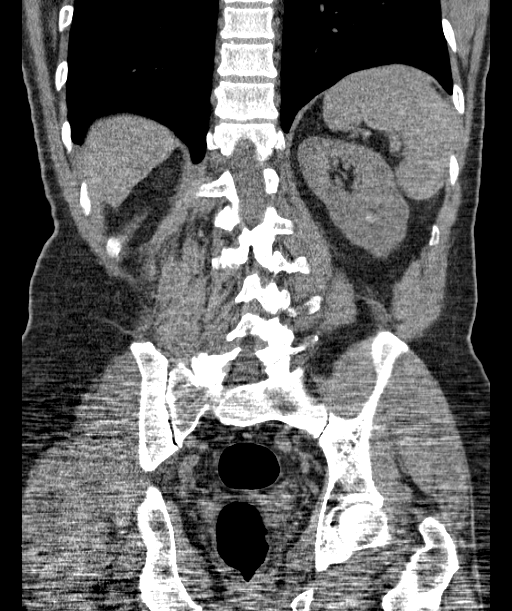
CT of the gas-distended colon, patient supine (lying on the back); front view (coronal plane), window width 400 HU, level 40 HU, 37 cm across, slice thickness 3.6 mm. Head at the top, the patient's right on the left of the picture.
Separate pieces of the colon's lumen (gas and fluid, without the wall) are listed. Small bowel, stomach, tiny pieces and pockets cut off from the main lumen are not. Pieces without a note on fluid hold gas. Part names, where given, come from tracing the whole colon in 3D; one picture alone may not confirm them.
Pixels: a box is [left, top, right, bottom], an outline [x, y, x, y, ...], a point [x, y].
The open lumen of the colon shows in 2 places.
Rectum, near the midline, at [218, 504, 265, 579]: 3.1 cm wide, gas-filled; some tagged residue lies along the wall. Upper rectum or lowest sigmoid colon, near the midline, at [220, 444, 277, 488]: 3.0 cm wide.